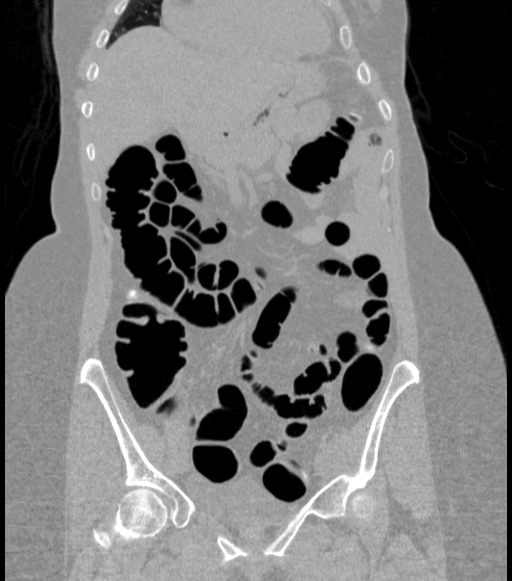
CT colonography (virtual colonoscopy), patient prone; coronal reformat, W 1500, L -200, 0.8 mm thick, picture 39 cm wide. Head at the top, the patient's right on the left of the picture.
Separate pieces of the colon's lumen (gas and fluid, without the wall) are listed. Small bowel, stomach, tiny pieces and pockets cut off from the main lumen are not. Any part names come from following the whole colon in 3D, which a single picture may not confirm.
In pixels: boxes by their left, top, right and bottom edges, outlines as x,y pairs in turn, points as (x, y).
The open lumen of the colon shows in 10 places.
1. Transverse colon running into the right colic (hepatic) flexure, on the patient's right: outline (132,147,147,150,157,171,155,177,149,178,152,183,148,189,137,190,149,201,137,210,144,217,136,226,150,225,156,229,156,235,165,244,165,255,156,263,168,260,166,272,176,272,183,280,170,305,143,288,143,280,127,266,122,230,112,225,116,212,107,205,108,192,116,191,106,183,109,171); 2.9 cm wide; no fluid.
2. Cecum near the ascending colon, on the patient's right: outline (131,305,153,309,159,324,177,321,183,327,183,336,178,339,186,344,178,351,185,361,183,365,173,374,166,388,145,406,138,403,130,388,128,378,134,370,122,368,116,352,118,342,131,342,128,337,117,334,119,322,144,326,150,320,147,314,124,314,124,308); 3.9 cm wide; no fluid.
3. Transverse colon, on the patient's right: (l=176, t=290, r=233, b=325); 2.0 cm wide; filled with gas.
4. Sigmoid colon, near the midline: (l=193, t=446, r=236, b=481); 2.6 cm wide; gas only.
5. Sigmoid colon, near the midline: outline (224,386,233,386,238,389,244,400,245,416,233,436,228,439,199,438,197,432,202,420,213,411,225,409,218,393,219,389); 2.3 cm wide; no fluid.
6. Transverse colon, near the midline: outline (239,280,245,280,249,284,255,297,253,301,244,304,239,311,232,297,234,285); 1.5 cm wide; gas-filled, no fluid.
7. Sigmoid colon, on the patient's left: (l=263, t=465, r=305, b=501); 2.1 cm wide; filled with gas.
8. Transverse colon, on the patient's left: outline (327,132,347,144,338,162,337,174,330,176,329,182,321,181,317,184,315,186,318,190,302,189,287,177,291,173,292,162,301,148,320,137,325,137); 3.1 cm wide; gas-filled, no fluid.
9. Transverse colon near the left colic (splenic) flexure, on the patient's left: outline (338,118,342,118,352,126,353,130,349,138,341,136,332,129,332,127,336,128,338,126); 1.1 cm wide; no fluid.
10. Junction of the sigmoid and descending colon, on the patient's left: (l=342, t=354, r=381, b=410); 2.6 cm wide; filled with gas.